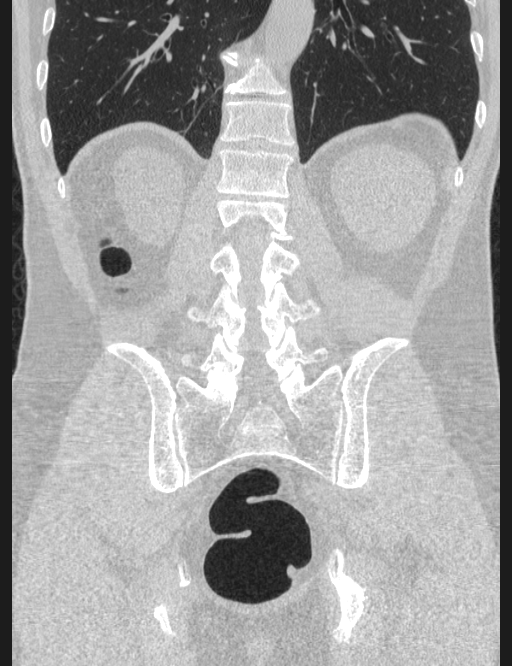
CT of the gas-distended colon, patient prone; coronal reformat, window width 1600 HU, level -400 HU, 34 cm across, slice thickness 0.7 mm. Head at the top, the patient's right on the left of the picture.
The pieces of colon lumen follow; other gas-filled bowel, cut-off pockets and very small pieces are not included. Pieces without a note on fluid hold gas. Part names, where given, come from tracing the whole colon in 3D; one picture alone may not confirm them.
In pixels: boxes by their left, top, right and bottom edges, outlines as x,y pairs in turn, points as (x, y).
The open lumen of the colon shows in 2 places.
Ascending colon, on the patient's right, at (l=101, t=248, r=130, b=276): 1.7 cm wide. Rectum, across the midline, at (l=204, t=468, r=310, b=602): 4.3 cm wide.